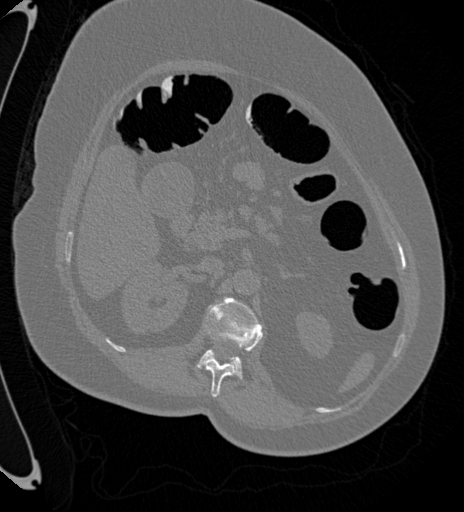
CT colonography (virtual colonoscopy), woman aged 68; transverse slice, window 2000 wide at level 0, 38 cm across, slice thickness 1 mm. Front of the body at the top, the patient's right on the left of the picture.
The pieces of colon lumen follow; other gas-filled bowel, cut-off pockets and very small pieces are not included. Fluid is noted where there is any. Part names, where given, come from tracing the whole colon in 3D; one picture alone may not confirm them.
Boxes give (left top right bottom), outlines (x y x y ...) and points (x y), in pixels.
The fluid lies against the right wall of the bowel, so the patient is in right lateral decubitus (on the right side).
Height: about 10 cm above the top of the iliac crests. The open lumen of the colon shows in 4 places.
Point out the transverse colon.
Transverse colon running into the right colic (hepatic) flexure, on the patient's right, outline (193 74 215 77 231 91 231 100 216 122 211 123 198 112 193 114 207 125 205 131 197 128 200 138 182 146 172 141 171 147 160 151 152 150 140 136 133 143 140 148 123 139 117 124 133 100 140 110 143 108 144 89 158 87 160 101 165 104 173 93 162 88 163 81 171 75 183 75 182 84 186 86), 3.4 cm wide, under 5% fluid, tagged (550 HU), up to 12 mm deep, fluid at (162 75 176 94); on the patient's left, outline (264 94 284 98 289 103 287 114 296 110 308 120 308 125 324 131 328 146 322 157 312 162 298 162 282 156 265 142 261 129 257 125 254 127 256 124 252 122 253 102), 3.3 cm wide, gas-filled; some tagged residue lies along the wall; on the patient's left, (321 201 365 249), 3.4 cm wide.
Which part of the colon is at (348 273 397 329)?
Descending colon, 3.4 cm wide.
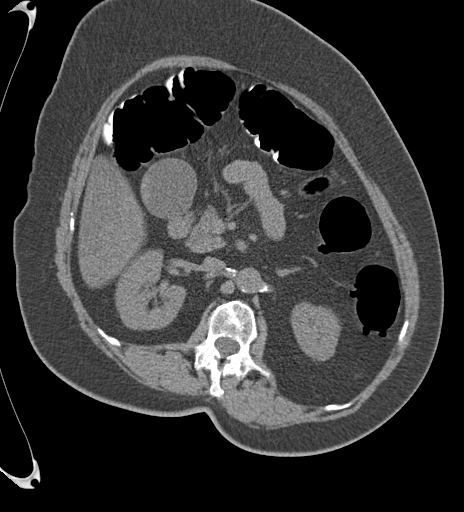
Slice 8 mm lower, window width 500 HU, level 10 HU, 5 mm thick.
The open lumen of the colon shows in 4 places.
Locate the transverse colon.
Transverse colon running into the right colic (hepatic) flexure, on the patient's right, outline (190 68 193 73 217 72 232 82 231 97 226 92 222 95 226 106 216 108 219 116 208 124 182 99 187 115 201 126 196 139 192 141 185 134 183 145 167 150 148 144 151 156 147 160 138 158 133 168 126 167 117 156 116 141 108 143 103 131 105 124 111 125 112 110 122 111 125 103 136 97 146 105 144 93 156 87 165 89 167 102 177 103 167 82 173 76 177 87 185 90 186 80 183 78 182 84 179 74), 3.8 cm wide, about 5% fluid, tagged (410 HU), up to 11 mm deep, fluid at (179 69 186 83), (167 77 173 92) and (103 113 115 143); on the patient's left, outline (258 86 262 90 254 106 269 91 278 93 327 132 332 146 321 153 322 157 329 155 324 164 314 168 285 164 278 159 279 147 262 147 260 134 252 132 247 127 248 119 242 118 243 98), 3.7 cm wide, gas-filled; some tagged residue lies along the wall; on the patient's left, (319 198 369 252), 3.8 cm wide.
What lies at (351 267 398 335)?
Descending colon, 3.1 cm wide.
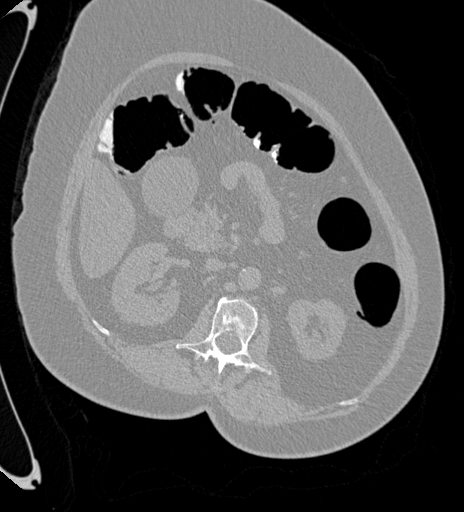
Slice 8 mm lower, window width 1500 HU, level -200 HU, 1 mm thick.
Colon lumen: 5 pieces.
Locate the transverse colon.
Near the midline, outline (192 68 219 72 228 77 233 84 231 97 225 108 222 109 220 104 216 106 214 111 208 103 205 102 202 105 210 116 206 119 200 118 194 112 186 95 185 84 182 84 182 90 178 90 176 85 177 76 181 72 184 75 185 71 186 76 189 77 193 72), 2.7 cm wide, fluid fills about 5%, contrast-tagged, about 500 HU, up to 8 mm deep, fluid at (176 72 185 90); on the patient's left, outline (248 82 266 85 288 103 292 113 301 111 310 119 307 128 319 126 328 132 333 155 327 167 320 171 304 171 295 165 284 167 277 159 280 142 265 150 260 148 260 130 252 137 246 134 245 126 232 117 232 110 238 89), 3.6 cm wide, gas, with bright residue at its wall; on the patient's left, (318 198 370 250), 4.0 cm wide.
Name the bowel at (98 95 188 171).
Right colic (hepatic) flexure, 4.5 cm wide, about 10% fluid, contrast-tagged, about 420 HU, up to 14 mm deep, fluid at (98 113 114 154).
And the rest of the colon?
Descending colon, on the patient's left, (355 263 399 326), 3.5 cm wide.